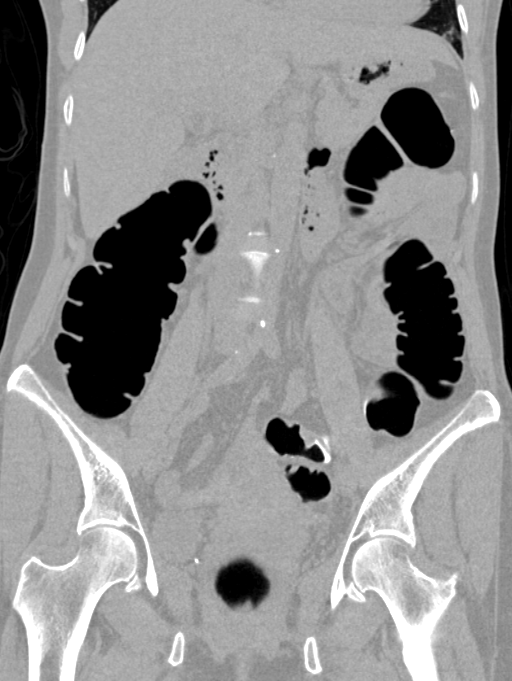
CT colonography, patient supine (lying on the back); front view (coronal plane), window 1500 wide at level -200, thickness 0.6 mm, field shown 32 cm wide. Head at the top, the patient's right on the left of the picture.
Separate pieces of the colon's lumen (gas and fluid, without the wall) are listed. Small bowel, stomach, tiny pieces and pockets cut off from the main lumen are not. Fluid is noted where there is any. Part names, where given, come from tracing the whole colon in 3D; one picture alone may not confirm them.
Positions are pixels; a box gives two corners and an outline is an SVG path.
10 separate pieces of colon lumen.
1. Colonic loop, on the patient's right: outline M184 180L202 185L210 212L192 240L181 241L185 271L180 282L166 284L176 299L167 318H160L153 362L137 395L122 393L130 401L124 410L111 417L89 413L69 386L72 364L61 361L55 348L61 333L84 339L62 323L66 302L84 304L69 296L72 280L87 266L99 275L101 266L112 269L111 262L94 257L103 233L119 230L121 217Z; 4.9 cm wide.
2. Colonic loop, on the patient's right: x1=195 y1=224 x2=215 y2=252; 1.0 cm wide.
3. Colonic loop, near the midline: x1=217 y1=563 x2=265 y2=601; 2.1 cm wide.
4. Colonic loop, near the midline: outline M274 419L281 420L287 428L298 425L297 432L303 442L302 449L307 451L313 446H316L323 458L324 455L325 459L317 461L305 453L285 452L282 454L278 452L266 436L268 425L271 420Z; 1.6 cm wide; gas-filled; some tagged residue lies along the wall.
5. Colonic loop, on the patient's left: x1=289 y1=467 x2=329 y2=498; 1.5 cm wide.
6. Colonic loop, on the patient's left: outline M372 127L377 128L392 145L402 162L397 168L389 169L382 177L373 179L375 190L350 183L345 178V170L352 150Z; 2.5 cm wide.
7. Colonic loop, on the patient's left: x1=347 y1=188 x2=371 y2=203; 0.7 cm wide.
8. Colonic loop, on the patient's left: outline M391 372L402 375L409 381L418 400L411 427L402 435H394L383 427H372L367 417L369 403L381 401L391 395L392 393L383 386L381 380L383 376Z; 2.2 cm wide.
9. Colonic loop, on the patient's left: x1=381 y1=88 x2=453 y2=166; 3.2 cm wide.
10. Colonic loop, on the patient's left: x1=385 y1=240 x2=463 y2=397; 3.1 cm wide.